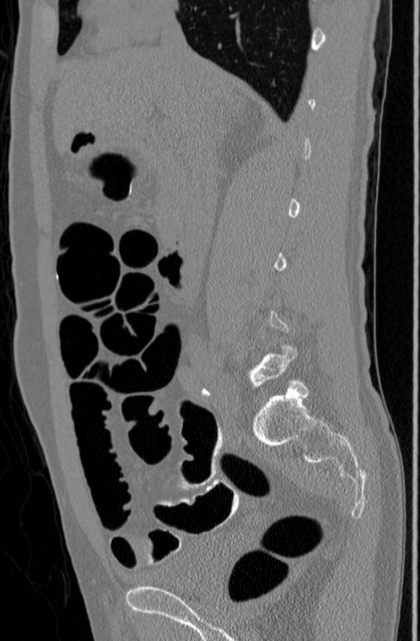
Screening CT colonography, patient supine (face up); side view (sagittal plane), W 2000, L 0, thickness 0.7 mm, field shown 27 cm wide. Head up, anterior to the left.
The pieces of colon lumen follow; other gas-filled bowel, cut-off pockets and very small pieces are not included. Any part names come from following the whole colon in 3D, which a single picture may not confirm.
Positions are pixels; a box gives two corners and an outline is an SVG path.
The plane lies 3 cm right of the midline. Colon lumen: 6 pieces.
Transverse colon at x1=57 y1=223 x2=119 y2=302: 3.7 cm wide, no fluid. Transverse colon at x1=83 y1=300 x2=109 y2=310: 0.4 cm wide, gas-filled, no fluid. Right colic (hepatic) flexure at x1=91 y1=154 x2=132 y2=199: 1.9 cm wide, filled with gas. Sigmoid colon near the rectum at outline M225 455L235 456L245 462L247 461L263 473L268 485V492L267 490L262 495H255L245 492L236 486L222 468V460Z: 1.7 cm wide, filled with gas. Rectum at x1=229 y1=552 x2=287 y2=601: 2.7 cm wide, gas-filled, no fluid. Rectum at x1=263 y1=516 x2=320 y2=557: 2.5 cm wide, no fluid.